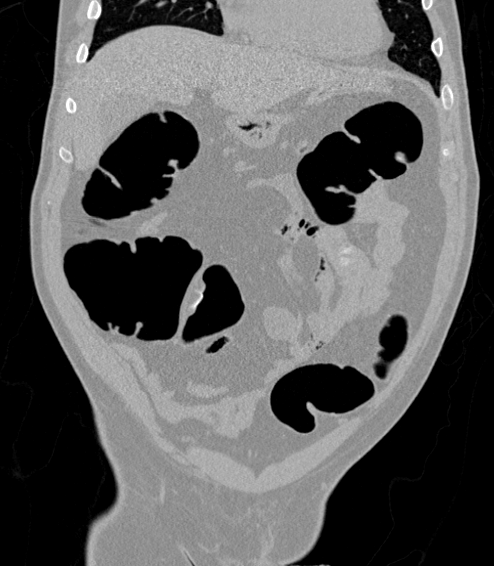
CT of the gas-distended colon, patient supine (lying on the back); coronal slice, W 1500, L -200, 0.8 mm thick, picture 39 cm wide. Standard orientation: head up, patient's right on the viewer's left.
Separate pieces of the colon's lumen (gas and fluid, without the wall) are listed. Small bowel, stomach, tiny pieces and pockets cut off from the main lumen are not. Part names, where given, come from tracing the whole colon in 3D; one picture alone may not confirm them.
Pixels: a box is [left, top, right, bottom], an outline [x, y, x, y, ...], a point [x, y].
Colon lumen: 8 pieces.
Cecum near the ascending colon, on the patient's right, at [64, 236, 201, 340]: 5.7 cm wide, filled with gas. Right colic (hepatic) flexure running into the ascending colon, on the patient's right, at outline [166, 112, 180, 116, 196, 132, 194, 157, 183, 168, 178, 166, 177, 159, 167, 161, 166, 165, 173, 169, 161, 175, 171, 178, 164, 188, 167, 192, 159, 199, 152, 197, 149, 206, 119, 217, 89, 214, 82, 201, 96, 169, 122, 188, 117, 178, 100, 165, 107, 148, 130, 125, 149, 114, 157, 114, 166, 123]: 4.5 cm wide, filled with gas. Cecum, near the midline, at outline [214, 265, 222, 266, 232, 279, 243, 304, 242, 312, 238, 319, 227, 327, 186, 341, 183, 338, 185, 325, 197, 309, 199, 303, 196, 301, 203, 296, 206, 289, 203, 274]: 3.3 cm wide, under 5% fluid, contrast-tagged, about 380 HU, fluid at [196, 295, 203, 303]. Sigmoid colon, on the patient's left, at outline [315, 364, 332, 364, 340, 369, 352, 367, 371, 382, 373, 392, 366, 400, 345, 411, 323, 410, 307, 400, 305, 407, 313, 417, 314, 425, 309, 431, 298, 431, 275, 415, 271, 393, 277, 382, 294, 369]: 3.5 cm wide, gas-filled, no fluid. Splenic flexure running into the transverse colon, on the patient's left, at outline [384, 102, 403, 105, 418, 120, 422, 139, 419, 154, 409, 161, 401, 150, 396, 150, 393, 158, 405, 166, 404, 171, 384, 178, 369, 168, 367, 171, 375, 179, 361, 191, 353, 191, 342, 183, 325, 186, 325, 191, 344, 192, 354, 199, 353, 204, 346, 206, 353, 209, 348, 219, 329, 223, 321, 219, 302, 188, 298, 165, 332, 133, 342, 132, 359, 144, 360, 138, 350, 133, 345, 123, 364, 108]: 3.9 cm wide, gas-filled, no fluid. Transverse colon, on the patient's left, at [335, 258, 351, 269]: 0.8 cm wide, filled with fluid, near 160 HU. Sigmoid colon, on the patient's left, at [376, 364, 385, 377]: 0.7 cm wide, gas-filled, no fluid. Sigmoid colon near the descending colon, on the patient's left, at [380, 316, 406, 361]: 1.9 cm wide, gas only.